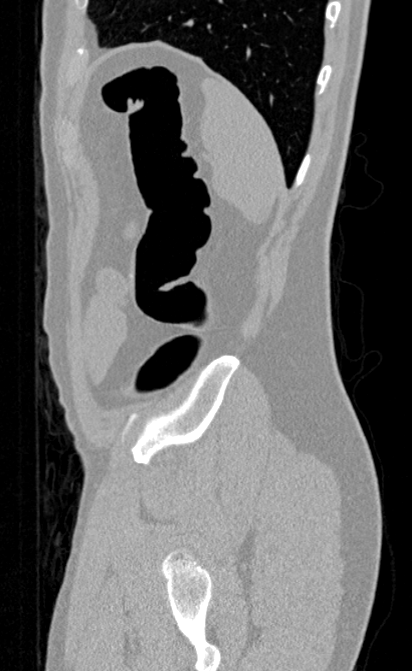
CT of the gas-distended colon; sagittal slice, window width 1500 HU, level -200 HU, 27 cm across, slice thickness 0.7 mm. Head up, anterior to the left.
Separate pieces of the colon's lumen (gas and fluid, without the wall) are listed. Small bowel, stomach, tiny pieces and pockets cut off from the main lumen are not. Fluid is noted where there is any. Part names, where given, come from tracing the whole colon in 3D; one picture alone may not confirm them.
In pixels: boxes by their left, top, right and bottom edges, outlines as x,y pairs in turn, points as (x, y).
The fluid lies against the anterior wall of the bowel, so the patient is prone.
The plane lies 11 cm left of the midline. The open lumen of the colon shows in 2 places.
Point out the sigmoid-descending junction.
Outline (187,335,195,337,198,341,196,352,189,365,166,386,152,389,137,388,136,383,141,367,160,347,177,337), 2.1 cm wide.
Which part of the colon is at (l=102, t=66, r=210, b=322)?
Descending colon running into the left colic (splenic) flexure, 3.8 cm wide, under 5% fluid, untagged (30 HU), up to 7 mm deep, fluid at (l=125, t=260, r=135, b=295).